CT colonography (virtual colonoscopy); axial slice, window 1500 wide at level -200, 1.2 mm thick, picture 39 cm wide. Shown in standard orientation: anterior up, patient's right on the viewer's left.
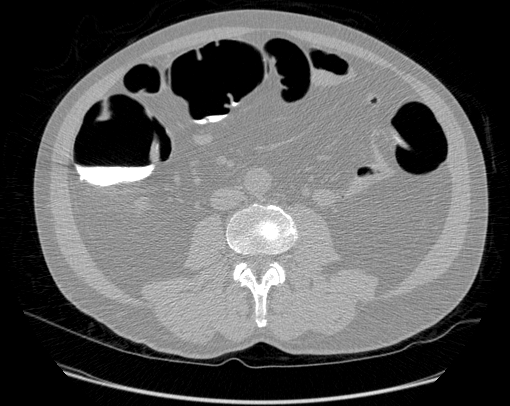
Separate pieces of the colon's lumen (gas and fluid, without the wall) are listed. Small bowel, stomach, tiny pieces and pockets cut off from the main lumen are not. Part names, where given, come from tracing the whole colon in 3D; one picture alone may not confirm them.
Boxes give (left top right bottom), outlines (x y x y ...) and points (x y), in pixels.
The fluid lies against the back wall of the bowel, so the patient is supine.
The slice lies about 2 cm above the top of the iliac crests. The open lumen of the colon shows in 3 places.
1. Cecum near the ascending colon, on the patient's right: (74 95 170 185); 4.8 cm wide; fluid fills about 20%, tagged bright, near 1160 HU, up to 19 mm deep, fluid at (77 162 152 185).
2. Transverse colon, on the patient's right: (171 40 263 122); 4.0 cm wide; under 5% fluid, tagged bright, near 1010 HU, up to 7 mm deep, fluid at (196 114 225 122).
3. Descending colon, on the patient's left: (391 102 446 173); 3.0 cm wide; gas-filled, no fluid.
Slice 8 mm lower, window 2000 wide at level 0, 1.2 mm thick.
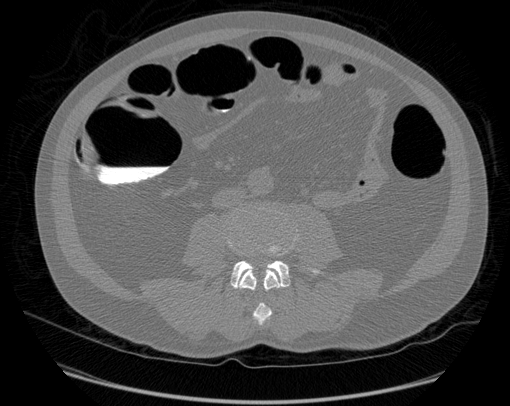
5 separate pieces of colon lumen.
1. Cecum, on the patient's right: (86 107 181 184); 4.9 cm wide; fluid fills about 20%, tagged (1140 HU), up to 17 mm deep, fluid at (98 163 168 184).
2. Cecum, on the patient's right: (128 98 153 109); 0.7 cm wide; filled with gas.
3. Transverse colon, on the patient's right: (177 45 254 96); 3.7 cm wide; gas only.
4. Transverse colon, on the patient's right: (211 99 233 111); 1.0 cm wide; gas only.
5. Descending colon, on the patient's left: (392 105 444 177); 3.9 cm wide; no fluid.
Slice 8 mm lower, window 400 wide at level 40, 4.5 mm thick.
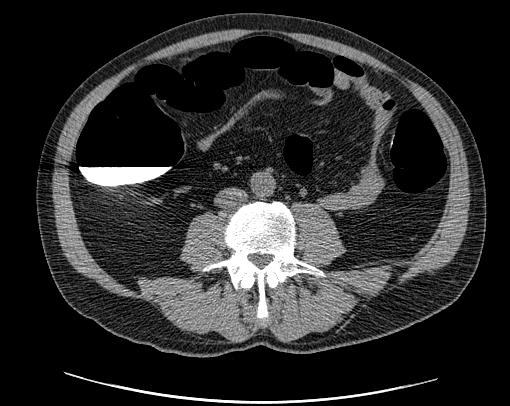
3 separate pieces of colon lumen.
1. Cecum, on the patient's right: (77 88 182 184); 5.1 cm wide; fluid fills about 20%, contrast-tagged, about 1120 HU, up to 16 mm deep, fluid at (81 164 170 184).
2. Transverse colon, on the patient's right: (195 55 231 87); 2.4 cm wide; gas only.
3. Descending colon near the sigmoid colon, on the patient's left: (391 112 445 190); 3.6 cm wide; gas only.